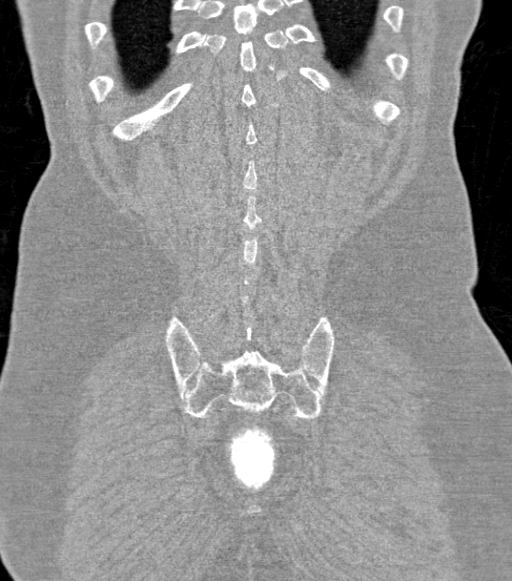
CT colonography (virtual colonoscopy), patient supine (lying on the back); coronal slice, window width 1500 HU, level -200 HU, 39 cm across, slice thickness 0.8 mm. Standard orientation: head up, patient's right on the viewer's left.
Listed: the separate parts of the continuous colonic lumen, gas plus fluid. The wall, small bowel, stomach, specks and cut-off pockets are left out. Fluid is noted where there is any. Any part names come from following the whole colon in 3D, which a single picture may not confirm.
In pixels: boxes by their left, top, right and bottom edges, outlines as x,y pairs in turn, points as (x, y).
Colon lumen: one piece.
1. Rectum, near the midline: (l=229, t=427, r=274, b=489); 3.3 cm wide; fluid-filled, almost no gas, tagged (760 HU).